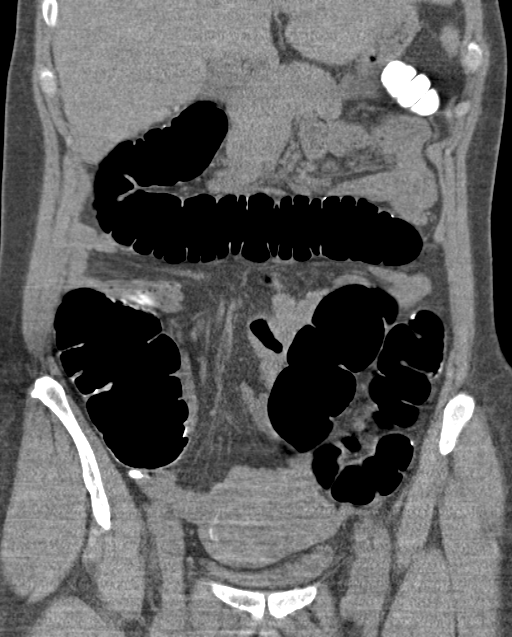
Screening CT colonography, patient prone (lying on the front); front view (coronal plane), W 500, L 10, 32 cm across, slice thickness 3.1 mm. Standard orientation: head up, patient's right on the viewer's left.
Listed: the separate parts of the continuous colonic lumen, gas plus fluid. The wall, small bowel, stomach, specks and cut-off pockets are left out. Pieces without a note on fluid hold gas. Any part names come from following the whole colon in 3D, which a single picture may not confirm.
In pixels: boxes by their left, top, right and bottom edges, outlines as x,y pairs in turn, points as (x, y).
The open lumen of the colon shows in 7 places.
| Part | Side | Place | Width | Content |
| --- | --- | --- | --- | --- |
| cecum | on the patient's right | outline (85,289,94,296,98,292,119,308,130,308,157,320,159,330,145,339,146,345,163,336,176,348,178,365,165,375,179,383,180,393,175,401,185,404,180,438,186,440,169,462,151,467,122,461,109,447,104,431,88,408,89,399,109,393,115,380,108,379,92,391,83,392,76,380,86,369,69,374,65,368,63,353,84,347,87,339,60,347,56,319,67,296) | 5.0 cm | gas, with bright residue at its wall |
| transverse colon | across the midline | outline (198,104,221,111,226,122,205,166,189,178,148,185,117,171,131,187,115,194,115,203,143,192,177,198,182,210,199,196,211,197,215,206,232,196,235,203,244,197,248,212,250,198,261,195,273,211,280,211,287,197,291,207,296,197,306,198,307,206,317,200,322,211,327,198,336,197,340,205,350,197,355,209,363,200,377,216,387,214,410,226,420,243,416,255,399,263,384,256,377,262,336,258,323,252,319,241,317,253,307,245,306,258,295,257,293,244,282,257,281,242,273,253,266,239,268,256,254,260,243,252,242,238,237,251,228,239,224,255,216,251,206,260,201,252,190,260,185,244,182,260,169,261,165,253,155,255,155,247,139,252,136,235,129,243,118,241,112,228,103,227,97,205,106,160,119,146,134,147,149,132,172,127) | 3.4 cm | gas |
| sigmoid colon | on the patient's left | outline (351,286,380,292,392,301,393,317,380,315,380,344,366,365,353,370,341,361,336,362,337,369,353,378,350,400,335,415,326,416,330,426,322,438,300,449,273,424,269,412,272,392,279,376,290,366,288,355,295,338,305,327,318,327,313,318,319,305,334,292) | 4.0 cm | gas |
| sigmoid colon | on the patient's left | (l=315, t=450, r=335, b=485) | 1.2 cm | gas |
| sigmoid colon | on the patient's left | outline (396,436,404,437,411,448,406,466,397,466,394,469,400,476,396,485,383,494,371,476,368,479,372,493,370,500,355,502,337,499,333,495,333,488,346,469,358,469,367,476,366,460,377,454,382,440) | 1.9 cm | gas |
| sigmoid colon | on the patient's left | outline (420,314,429,314,439,324,440,358,435,369,415,365,406,358,395,360,398,366,423,376,428,385,426,396,418,403,405,397,395,398,404,406,415,409,413,419,399,424,380,415,382,411,373,396,373,384,377,378,388,377,380,369,380,359,387,337,397,325,407,329,415,341,426,337,412,323) | 1.9 cm | gas |
| left colic (splenic) flexure | on the patient's left | outline (392,61,399,61,411,67,417,75,425,76,429,88,433,90,437,98,435,110,421,113,411,106,402,105,397,97,393,96,382,79,384,70) | 2.1 cm | fluid-filled, almost no gas, tagged (1160 HU) |